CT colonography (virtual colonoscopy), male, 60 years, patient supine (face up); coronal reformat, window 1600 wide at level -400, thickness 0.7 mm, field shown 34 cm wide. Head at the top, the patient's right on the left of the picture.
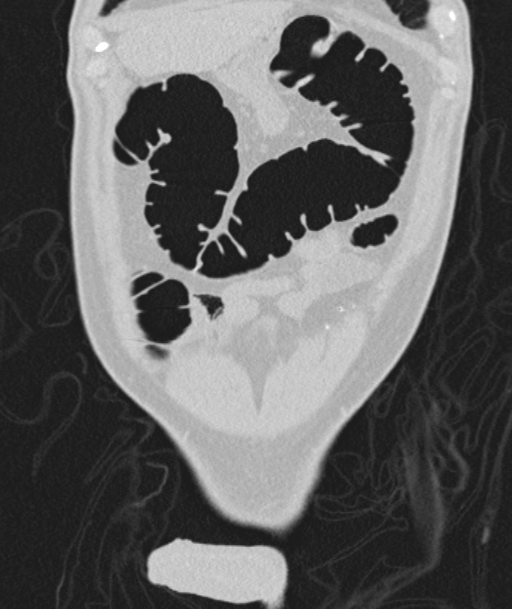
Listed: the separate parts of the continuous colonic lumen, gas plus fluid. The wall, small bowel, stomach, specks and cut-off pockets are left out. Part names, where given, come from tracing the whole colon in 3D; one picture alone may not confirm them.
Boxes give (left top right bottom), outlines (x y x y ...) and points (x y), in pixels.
5 separate pieces of colon lumen.
Ascending colon near the right colic (hepatic) flexure, on the patient's right, at (114 141 135 163): 0.6 cm wide, gas only. Transverse colon running into the right colic (hepatic) flexure, on the patient's right, at outline (176 74 211 85 236 132 236 177 229 190 213 191 225 196 216 224 196 225 207 236 198 243 193 268 174 262 155 231 161 225 149 224 145 215 146 205 154 204 146 199 149 185 167 184 151 177 159 169 151 169 149 161 171 135 157 127 157 142 146 139 148 151 140 158 116 133 138 88 161 84 166 91): 4.5 cm wide, no fluid. Cecum near the ascending colon, on the patient's right, at (133 273 161 294): 0.8 cm wide, gas-filled, no fluid. Cecum, on the patient's right, at (137 279 190 342): 2.7 cm wide, gas-filled, no fluid. Transverse colon, on the patient's left, at outline (306 15 328 23 327 34 310 46 311 58 322 58 349 32 363 44 355 62 368 49 378 50 385 58 378 70 391 64 401 74 398 83 407 88 401 96 409 100 413 117 402 174 378 206 361 209 355 203 354 215 338 221 330 203 330 221 318 230 308 227 302 212 302 236 283 232 290 241 286 253 268 253 255 268 210 277 200 271 202 255 212 241 225 253 221 235 241 257 248 256 229 222 242 224 234 208 258 167 298 147 306 152 319 140 354 147 384 167 392 158 350 133 361 122 341 124 349 115 333 113 336 99 321 104 302 95 299 88 314 73 286 86 281 79 292 71 271 69 284 30): 4.1 cm wide, no fluid.